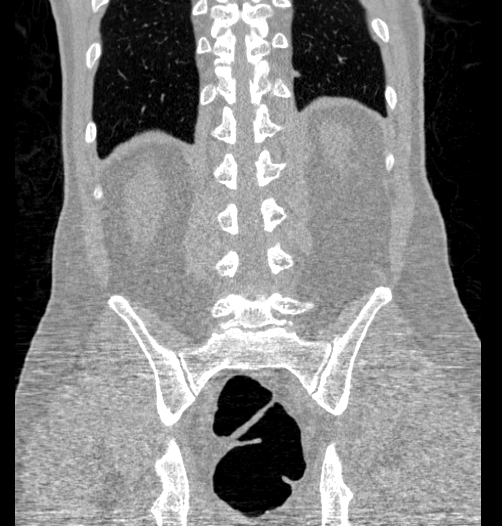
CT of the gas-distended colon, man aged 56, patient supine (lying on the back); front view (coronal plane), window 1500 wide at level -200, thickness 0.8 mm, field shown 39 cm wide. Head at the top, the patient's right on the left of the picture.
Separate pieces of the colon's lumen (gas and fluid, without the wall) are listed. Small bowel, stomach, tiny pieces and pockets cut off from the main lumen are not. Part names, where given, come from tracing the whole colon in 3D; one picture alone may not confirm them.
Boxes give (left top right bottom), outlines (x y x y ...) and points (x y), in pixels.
The open lumen of the colon shows in 2 places.
| Part | Side | Place | Width | Content |
| --- | --- | --- | --- | --- |
| upper rectum or lowest sigmoid colon | near the midline | outline (236 376 250 378 269 391 271 396 248 420 230 434 218 435 213 425 219 408 219 397 227 382) | 3.1 cm | filled with gas |
| rectum | near the midline | outline (275 403 282 406 299 430 305 465 297 479 280 475 289 485 290 493 280 505 256 516 247 514 255 511 235 509 221 498 214 489 213 477 217 465 230 450 262 442 260 437 238 439) | 5.0 cm | gas-filled, no fluid |